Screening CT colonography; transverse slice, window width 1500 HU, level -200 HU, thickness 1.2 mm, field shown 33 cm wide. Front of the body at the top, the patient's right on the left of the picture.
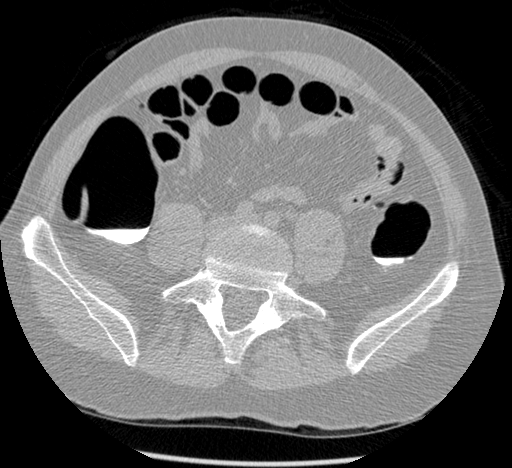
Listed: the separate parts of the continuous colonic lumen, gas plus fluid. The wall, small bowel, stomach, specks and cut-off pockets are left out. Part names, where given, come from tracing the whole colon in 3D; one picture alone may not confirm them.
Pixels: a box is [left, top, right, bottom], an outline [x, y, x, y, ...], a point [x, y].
The fluid lies against the posterior wall of the bowel, so the patient is supine (face up).
The slice lies about 2 cm below the iliac crests. The open lumen of the colon shows in 2 places.
Cecum, on the patient's right, at [63, 117, 157, 243]: 4.5 cm wide, about 10% fluid, contrast-tagged, about 1450 HU, up to 12 mm deep, fluid at [89, 226, 146, 243]. Sigmoid-descending junction, on the patient's left, at [372, 202, 429, 268]: 2.8 cm wide, about 10% fluid, tagged (940 HU), up to 8 mm deep, fluid at [375, 256, 404, 268].